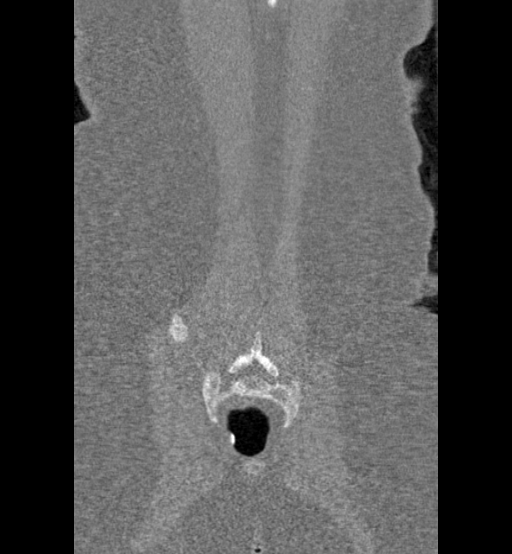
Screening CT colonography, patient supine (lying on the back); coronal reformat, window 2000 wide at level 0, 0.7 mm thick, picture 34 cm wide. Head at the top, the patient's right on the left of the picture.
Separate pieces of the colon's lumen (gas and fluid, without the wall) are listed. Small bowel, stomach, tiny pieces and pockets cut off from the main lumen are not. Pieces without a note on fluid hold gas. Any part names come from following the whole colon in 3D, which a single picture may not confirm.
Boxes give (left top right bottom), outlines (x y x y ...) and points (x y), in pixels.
The open lumen of the colon shows in one place.
1. Rectosigmoid region, near the midline: (229 409 267 455); 2.3 cm wide; gas, with bright residue at its wall.